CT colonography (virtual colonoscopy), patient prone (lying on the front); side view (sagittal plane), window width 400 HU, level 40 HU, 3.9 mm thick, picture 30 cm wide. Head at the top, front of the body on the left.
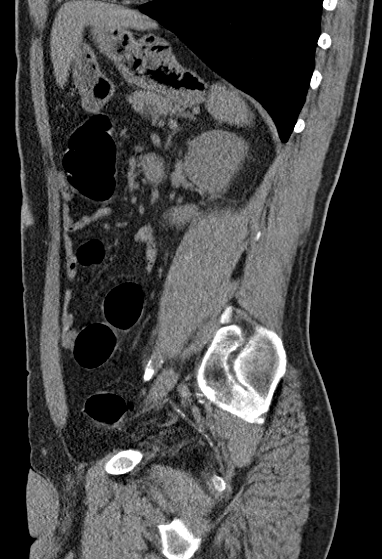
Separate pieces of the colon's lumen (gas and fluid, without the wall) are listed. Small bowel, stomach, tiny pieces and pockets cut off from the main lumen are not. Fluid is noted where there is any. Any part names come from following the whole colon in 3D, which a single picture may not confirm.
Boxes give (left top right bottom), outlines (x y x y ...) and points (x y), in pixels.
The plane lies 4 cm left of the midline. Colon lumen: 4 pieces.
Transverse colon at (64 117 113 199): 3.1 cm wide. Sigmoid colon at (75 325 113 367): 2.7 cm wide. Sigmoid colon at (86 395 125 420): 1.9 cm wide. Sigmoid colon at (105 284 141 327): 2.7 cm wide.